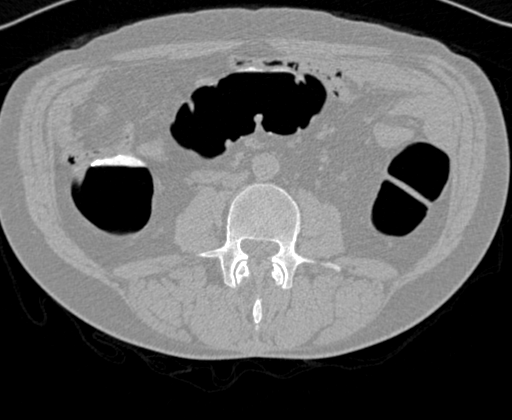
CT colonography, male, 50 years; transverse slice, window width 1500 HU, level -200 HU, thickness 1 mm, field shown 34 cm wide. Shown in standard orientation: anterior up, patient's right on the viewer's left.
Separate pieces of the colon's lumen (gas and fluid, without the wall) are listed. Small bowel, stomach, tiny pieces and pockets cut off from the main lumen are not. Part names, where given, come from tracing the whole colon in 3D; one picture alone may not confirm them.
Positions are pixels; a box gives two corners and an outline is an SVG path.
Patient prone (lying on the front): fluid settles along the anterior wall.
The slice lies about 4 cm above the iliac crests. Colon lumen: 4 pieces.
Ascending colon, on the patient's right, at x1=72 y1=155 x2=152 y2=232: 4.6 cm wide, about 10% fluid, tagged bright, near 550 HU, up to 9 mm deep, fluid at x1=89 y1=155 x2=144 y2=167. Transverse colon, across the midline, at outline M239 68L286 69L297 85L305 84V76L309 75L324 89L322 105L304 127L298 125L287 134L266 130L262 124L264 116L257 112L252 117L253 131L234 140L226 138L224 149L211 157L181 145L171 131L180 108L186 104L193 113L192 95L197 89L215 88L221 79Z: 3.5 cm wide, a little fluid, contrast-tagged, about 220 HU, up to 4 mm deep, fluid at x1=237 y1=68 x2=287 y2=73. Descending colon, on the patient's left, at x1=373 y1=181 x2=426 y2=235: 2.9 cm wide, no fluid. Descending colon, on the patient's left, at x1=388 y1=143 x2=448 y2=200: 3.0 cm wide, no fluid.